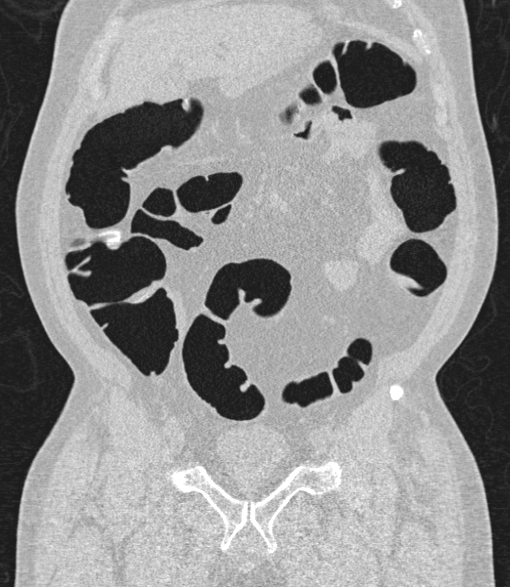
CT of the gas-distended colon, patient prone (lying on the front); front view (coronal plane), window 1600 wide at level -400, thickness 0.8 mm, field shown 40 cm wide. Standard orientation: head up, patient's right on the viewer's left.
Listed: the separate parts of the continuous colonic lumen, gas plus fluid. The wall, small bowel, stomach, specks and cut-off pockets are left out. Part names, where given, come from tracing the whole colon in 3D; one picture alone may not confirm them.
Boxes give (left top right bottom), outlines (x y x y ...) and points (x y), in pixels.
The open lumen of the colon shows in 12 places.
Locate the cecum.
Cecum near the ascending colon, on the patient's right, (66 232 165 304), 3.8 cm wide, fluid fills about 5%, near 180 HU, fluid at (70 232 119 250); on the patient's right, outline (161 288 172 303 177 338 162 371 157 374 150 370 145 374 106 334 104 330 109 323 100 326 91 311 115 303 142 303), 4.5 cm wide, gas-filled, no fluid.
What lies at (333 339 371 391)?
Sigmoid colon, 1.6 cm wide, filled with gas.
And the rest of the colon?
Transverse colon running into the right colic (hepatic) flexure, on the patient's right, outline (178 99 185 113 188 99 200 106 200 119 193 132 178 145 162 145 133 167 121 166 126 175 120 179 128 183 129 190 124 215 110 225 90 226 84 210 71 203 71 195 66 192 74 154 88 131 144 102 162 107), 4.1 cm wide, almost all gas.
Sigmoid colon near the rectum, on the patient's right, outline (201 315 224 328 223 337 216 342 227 350 223 367 235 366 246 377 238 386 239 390 245 392 253 385 262 396 262 408 255 416 248 419 223 416 191 385 183 348 187 333), 3.2 cm wide, filled with gas.
Sigmoid colon, near the midline, (205 259 290 319), 3.1 cm wide, gas-filled, no fluid.
Sigmoid colon, on the patient's left, outline (321 373 327 374 331 386 331 392 329 394 325 395 323 398 318 398 305 406 301 406 294 401 290 403 285 400 283 392 286 386 290 383 298 384 304 380 316 377), 1.8 cm wide, no fluid.
Transverse colon, on the patient's left, (301 89 318 102), 1.1 cm wide, gas-filled, no fluid.
Transverse colon, on the patient's left, (314 61 335 92), 1.6 cm wide, gas-filled, no fluid.
Left colic (splenic) flexure running into the transverse colon, on the patient's left, (334 41 415 107), 4.3 cm wide, filled with gas.
Descending colon, on the patient's left, outline (390 141 421 144 446 167 455 206 437 226 421 232 408 226 391 191 393 177 406 169 392 170 380 153 382 144), 4.2 cm wide, gas-filled, no fluid.
Sigmoid colon, on the patient's left, outline (409 240 419 240 427 244 445 267 443 281 424 295 418 295 411 290 422 290 423 286 409 275 400 273 391 266 391 258 395 251), 2.9 cm wide, gas only.